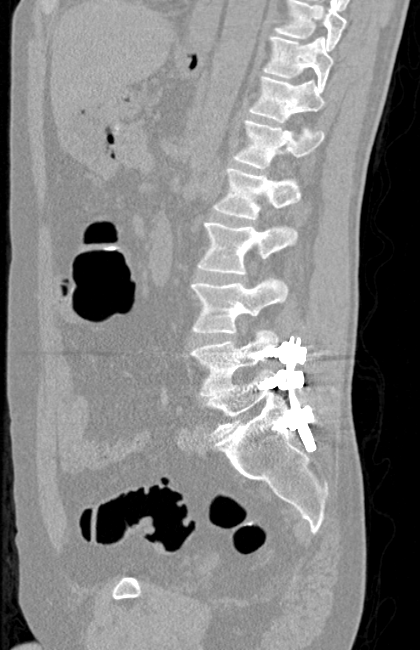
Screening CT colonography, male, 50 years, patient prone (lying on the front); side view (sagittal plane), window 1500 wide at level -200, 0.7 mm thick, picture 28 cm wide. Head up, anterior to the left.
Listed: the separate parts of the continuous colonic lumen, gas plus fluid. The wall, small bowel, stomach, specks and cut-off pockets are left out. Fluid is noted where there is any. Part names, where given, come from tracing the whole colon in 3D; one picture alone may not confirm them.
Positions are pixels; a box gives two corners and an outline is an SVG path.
The plane lies 2 cm left of the midline. Colon lumen: 6 pieces.
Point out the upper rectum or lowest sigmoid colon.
x1=210 y1=496 x2=245 y2=528, 1.9 cm wide; x1=234 y1=526 x2=264 y2=553, 1.6 cm wide.
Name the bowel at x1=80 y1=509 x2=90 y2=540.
Sigmoid colon, 0.6 cm wide.
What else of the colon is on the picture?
Transverse colon, x1=73 y1=250 x2=134 y2=321, 3.5 cm wide, gas, with bright residue at its wall.
Transverse colon, x1=84 y1=222 x2=116 y2=242, 1.4 cm wide.
Sigmoid colon, outline M154 486L159 490L166 487L180 494L181 498L175 504L177 507L184 505L186 510L181 524L187 527L193 522V529L178 548L170 551L161 541H151L146 537L156 530L151 515H143L130 525L126 521L122 535L115 541H97L101 505L140 488L148 494Z, 1.9 cm wide.